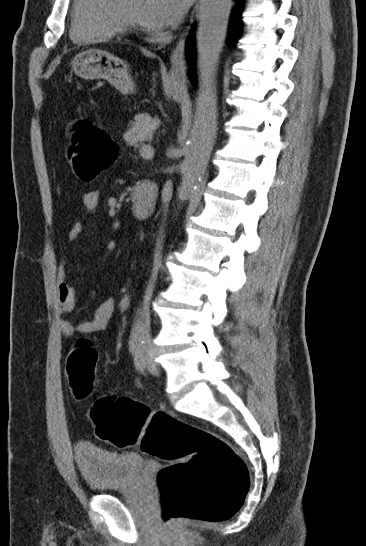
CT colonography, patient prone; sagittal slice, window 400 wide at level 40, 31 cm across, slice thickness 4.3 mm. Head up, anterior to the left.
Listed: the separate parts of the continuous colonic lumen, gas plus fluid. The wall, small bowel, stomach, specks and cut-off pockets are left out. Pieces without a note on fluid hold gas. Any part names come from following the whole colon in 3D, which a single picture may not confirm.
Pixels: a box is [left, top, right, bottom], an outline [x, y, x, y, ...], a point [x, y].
The plane lies 2 cm left of the midline. The open lumen of the colon shows in 4 places.
1. Sigmoid colon: [68, 350, 96, 397]; 2.2 cm wide.
2. Transverse colon: [74, 129, 117, 179]; 2.7 cm wide.
3. Sigmoid colon near the rectum: [91, 398, 148, 445]; 3.2 cm wide.
4. Rectum near the sigmoid colon: outline [157, 413, 207, 434, 242, 462, 247, 490, 230, 516, 220, 520, 164, 516, 160, 473, 185, 465, 202, 453, 193, 449, 166, 458, 143, 449, 142, 442]; 5.6 cm wide.